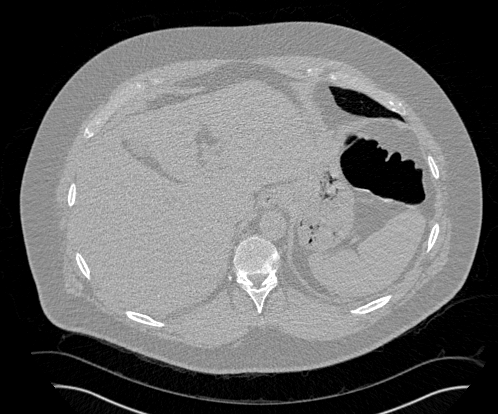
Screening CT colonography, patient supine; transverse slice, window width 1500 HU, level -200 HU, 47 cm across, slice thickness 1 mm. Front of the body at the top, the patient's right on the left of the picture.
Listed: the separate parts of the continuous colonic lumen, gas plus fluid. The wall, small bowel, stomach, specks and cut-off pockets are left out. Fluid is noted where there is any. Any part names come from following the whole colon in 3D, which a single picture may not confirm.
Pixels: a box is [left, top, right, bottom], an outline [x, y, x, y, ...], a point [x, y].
Level: about 18 cm above the iliac crests. The open lumen of the colon shows in one place.
1. Loop of colon, on the patient's left: outline [360, 139, 375, 141, 376, 148, 385, 150, 385, 162, 394, 153, 399, 154, 402, 162, 412, 161, 413, 167, 421, 171, 424, 198, 419, 202, 405, 202, 353, 185, 343, 173, 341, 156]; 4.0 cm wide; gas-filled; some tagged residue lies along the wall.